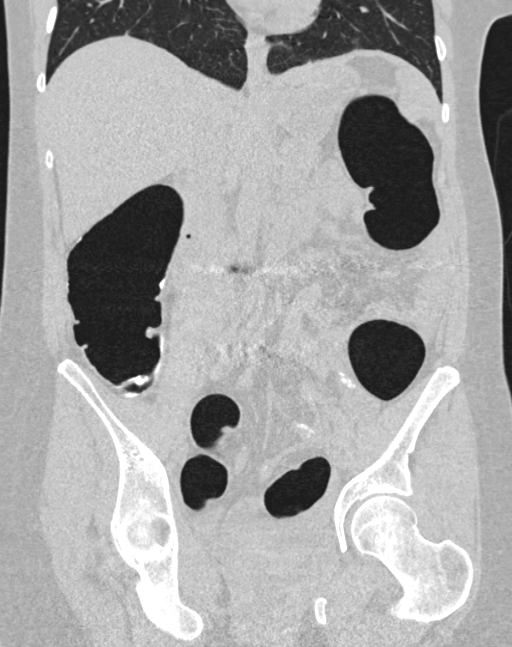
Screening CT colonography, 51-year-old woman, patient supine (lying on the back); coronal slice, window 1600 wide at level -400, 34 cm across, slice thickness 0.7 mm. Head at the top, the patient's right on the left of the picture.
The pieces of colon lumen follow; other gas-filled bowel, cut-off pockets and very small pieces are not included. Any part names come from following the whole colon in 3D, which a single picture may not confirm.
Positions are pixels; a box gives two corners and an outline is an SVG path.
6 separate pieces of colon lumen.
1. Loop of colon, on the patient's right: x1=68 y1=185 x2=182 y2=384; 6.1 cm wide; gas, with bright residue at its wall.
2. Loop of colon, on the patient's right: x1=181 y1=455 x2=226 y2=508; 2.8 cm wide; gas-filled, no fluid.
3. Loop of colon, on the patient's right: x1=191 y1=394 x2=238 y2=446; 2.3 cm wide; no fluid.
4. Loop of colon, on the patient's left: x1=265 y1=458 x2=329 y2=515; 2.6 cm wide; gas-filled, no fluid.
5. Loop of colon, on the patient's left: x1=339 y1=96 x2=438 y2=248; 5.0 cm wide; gas-filled, no fluid.
6. Loop of colon, on the patient's left: x1=349 y1=320 x2=424 y2=399; 4.6 cm wide; gas-filled, no fluid.